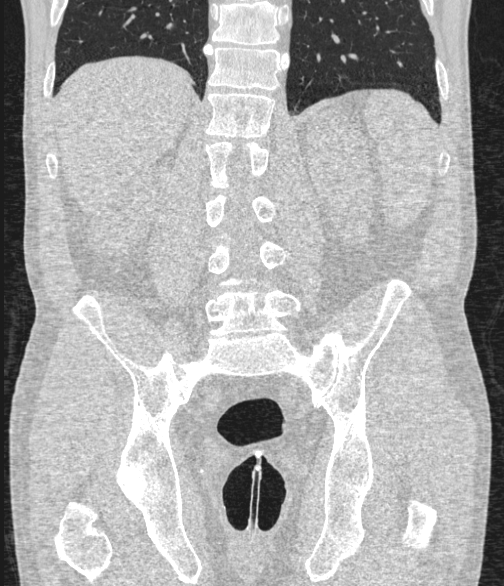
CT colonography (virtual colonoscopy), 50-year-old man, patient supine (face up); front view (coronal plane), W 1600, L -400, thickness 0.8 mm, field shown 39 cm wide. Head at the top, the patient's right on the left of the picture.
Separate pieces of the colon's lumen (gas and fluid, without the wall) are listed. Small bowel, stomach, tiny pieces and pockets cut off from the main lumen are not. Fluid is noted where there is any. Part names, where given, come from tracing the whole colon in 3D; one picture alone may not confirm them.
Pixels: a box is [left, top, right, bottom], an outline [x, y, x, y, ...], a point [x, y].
3 separate pieces of colon lumen.
Loop of colon, near the midline, at [217, 399, 282, 445]: 3.3 cm wide. Rectum, near the midline, at outline [252, 456, 255, 458, 255, 463, 250, 471, 251, 483, 247, 524, 243, 529, 238, 529, 230, 523, 223, 498, 223, 489, 232, 471]: 2.1 cm wide, gas, with bright residue at its wall. Rectum, near the midline, at outline [262, 456, 280, 475, 285, 490, 274, 524, 266, 530, 261, 529, 258, 523, 260, 487, 263, 472]: 2.0 cm wide, gas, with bright residue at its wall.